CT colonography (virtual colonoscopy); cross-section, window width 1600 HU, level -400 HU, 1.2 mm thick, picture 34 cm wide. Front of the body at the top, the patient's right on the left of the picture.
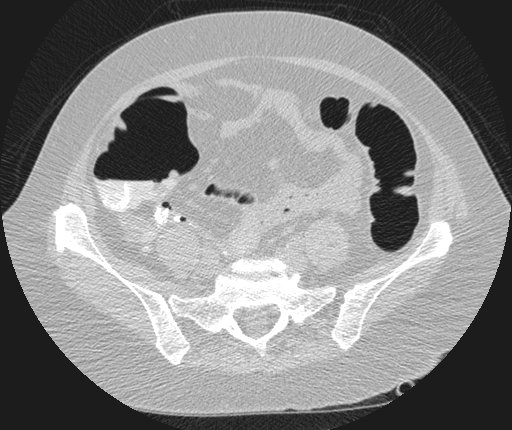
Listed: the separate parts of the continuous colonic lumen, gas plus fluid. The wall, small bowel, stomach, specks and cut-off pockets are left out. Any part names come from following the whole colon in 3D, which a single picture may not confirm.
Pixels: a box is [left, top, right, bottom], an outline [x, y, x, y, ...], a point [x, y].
Patient supine: fluid settles along the posterior wall.
Height: about 3 cm below the top of the iliac crests. 3 separate pieces of colon lumen.
Cecum, on the patient's right, at outline [162, 87, 174, 93, 152, 97, 183, 104, 186, 134, 197, 151, 197, 160, 187, 171, 168, 171, 159, 181, 161, 198, 157, 202, 144, 201, 124, 212, 111, 211, 103, 206, 96, 191, 95, 165, 115, 140, 115, 130, 127, 130, 121, 114, 144, 93]: 4.3 cm wide, fluid fills about 25%, tagged bright, near 250 HU, up to 26 mm deep, fluid at [94, 175, 161, 212]. Sigmoid colon, on the patient's left, at [321, 98, 348, 128]: 1.7 cm wide, gas-filled, no fluid. Sigmoid colon near the descending colon, on the patient's left, at outline [366, 104, 369, 108, 381, 105, 398, 116, 410, 135, 415, 155, 413, 168, 402, 173, 404, 178, 412, 177, 412, 183, 391, 188, 394, 194, 415, 198, 418, 218, 409, 239, 397, 249, 384, 249, 372, 235, 376, 218, 370, 198, 382, 187, 381, 179, 375, 176, 371, 147, 356, 134, 357, 118]: 2.9 cm wide, filled with gas.
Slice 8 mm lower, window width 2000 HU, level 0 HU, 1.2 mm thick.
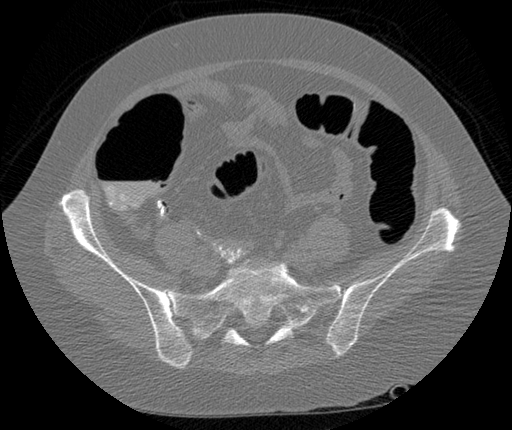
4 separate pieces of colon lumen.
Cecum, on the patient's right, at [96, 94, 183, 213]: 4.8 cm wide, about 25% fluid, tagged bright, near 250 HU, up to 24 mm deep, fluid at [97, 178, 162, 213]. Sigmoid colon, near the midline, at outline [248, 152, 252, 153, 254, 157, 256, 168, 255, 180, 248, 185, 246, 184, 244, 188, 236, 194, 230, 195, 216, 176, 216, 172, 225, 162, 229, 163, 231, 160, 234, 163, 237, 160, 237, 155, 241, 154, 245, 156]: 1.9 cm wide, filled with gas. Sigmoid colon, on the patient's left, at [296, 94, 352, 134]: 2.0 cm wide, gas-filled, no fluid. Sigmoid colon near the descending colon, on the patient's left, at outline [372, 101, 402, 119, 413, 146, 414, 165, 408, 187, 414, 203, 413, 219, 400, 238, 389, 243, 380, 232, 390, 231, 392, 227, 382, 220, 373, 220, 370, 212, 373, 203, 370, 201, 377, 188, 377, 181, 371, 176, 372, 155, 378, 146, 364, 146, 358, 140]: 2.7 cm wide, gas-filled, no fluid.
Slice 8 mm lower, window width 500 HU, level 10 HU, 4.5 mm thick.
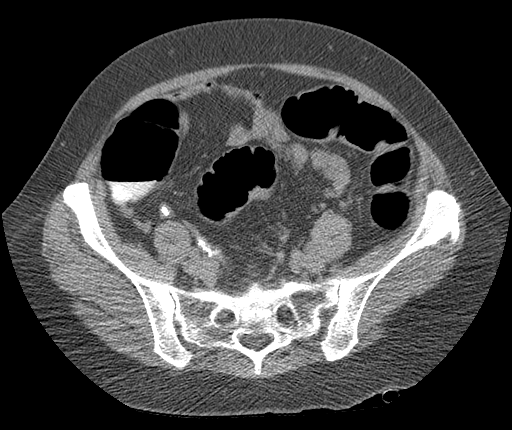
Colon lumen: 7 pieces.
Cecum, on the patient's right, at [103, 120, 176, 203]: 4.3 cm wide, about 20% fluid, contrast-tagged, about 240 HU, up to 18 mm deep, fluid at [104, 178, 157, 203]. Cecum, on the patient's right, at outline [157, 100, 168, 102, 173, 107, 175, 111, 175, 126, 149, 119, 136, 113, 136, 111, 142, 106, 149, 102]: 1.4 cm wide, gas only. Sigmoid colon, near the midline, at outline [246, 147, 253, 157, 257, 149, 263, 149, 265, 153, 272, 155, 268, 182, 263, 186, 253, 183, 246, 190, 246, 198, 232, 209, 216, 216, 208, 213, 202, 206, 199, 193, 199, 189, 205, 186, 203, 178, 208, 174, 212, 177, 216, 175, 214, 165, 221, 158]: 2.6 cm wide, gas only. Sigmoid colon, on the patient's left, at outline [335, 87, 346, 93, 352, 92, 357, 105, 364, 103, 389, 115, 388, 130, 370, 149, 351, 141, 341, 131, 343, 115, 322, 136, 296, 132, 285, 121, 284, 107, 288, 100, 292, 98, 299, 103, 304, 94, 323, 89, 332, 91]: 2.7 cm wide, gas only. Sigmoid-descending junction, on the patient's left, at [372, 149, 407, 183]: 1.7 cm wide, gas-filled, no fluid. Sigmoid-descending junction, on the patient's left, at [372, 194, 406, 226]: 2.0 cm wide, filled with gas. Sigmoid colon, on the patient's left, at [388, 126, 405, 141]: 0.8 cm wide, no fluid.